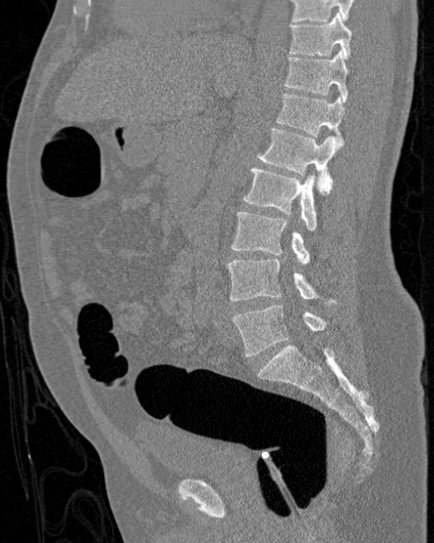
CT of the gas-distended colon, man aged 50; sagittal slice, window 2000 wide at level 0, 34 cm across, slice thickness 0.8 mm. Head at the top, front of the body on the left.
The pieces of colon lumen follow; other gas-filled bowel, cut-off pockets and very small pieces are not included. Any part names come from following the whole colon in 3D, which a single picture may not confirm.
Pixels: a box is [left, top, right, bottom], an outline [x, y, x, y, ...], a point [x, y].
Position: supine, as the fluid layers on the back side.
The plane lies in the midline. Colon lumen: 4 pieces.
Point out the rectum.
Stretch from the rectum to the sigmoid colon, outline [161, 365, 184, 369, 187, 374, 207, 370, 311, 407, 325, 421, 338, 422, 350, 432, 358, 458, 345, 478, 325, 480, 323, 487, 302, 507, 287, 486, 281, 466, 271, 456, 280, 446, 250, 448, 176, 425, 170, 413, 158, 418, 147, 412, 138, 398, 136, 380, 143, 370], 5.1 cm wide, fluid fills about 10%, not tagged, about 90 HU, up to 27 mm deep, fluid at [324, 421, 358, 480]; outline [260, 458, 268, 470, 267, 474, 274, 482, 276, 486, 275, 488, 278, 489, 289, 510, 287, 515, 279, 514, 269, 507, 266, 503, 266, 499, 263, 495, 262, 490, 263, 486, 259, 480, 259, 472, 257, 469, 258, 461], 1.3 cm wide, gas-filled; some tagged residue lies along the wall.
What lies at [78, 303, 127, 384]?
Sigmoid colon, 2.6 cm wide, filled with gas.
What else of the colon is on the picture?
Transverse colon, [41, 127, 104, 196], 4.5 cm wide, a trace of fluid.